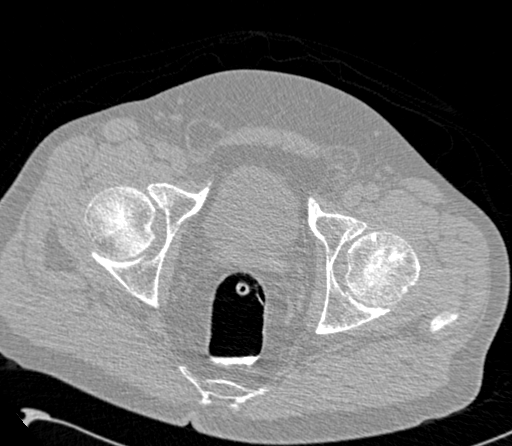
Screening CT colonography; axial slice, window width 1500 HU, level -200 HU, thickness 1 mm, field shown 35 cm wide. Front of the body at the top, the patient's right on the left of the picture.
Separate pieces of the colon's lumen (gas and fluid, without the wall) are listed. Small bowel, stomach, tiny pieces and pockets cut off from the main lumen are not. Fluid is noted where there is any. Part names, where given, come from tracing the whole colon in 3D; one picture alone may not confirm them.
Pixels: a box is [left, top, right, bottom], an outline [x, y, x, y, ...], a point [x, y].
Position: supine (face up), as the fluid layers on the back side.
Height: about 14 cm below the top of the iliac crests. Colon lumen: one piece.
Rectum, near the midline, at [210, 274, 262, 364]: 3.4 cm wide, fluid fills about 10%, contrast-tagged, about 800 HU, up to 8 mm deep, fluid at [211, 354, 258, 364].